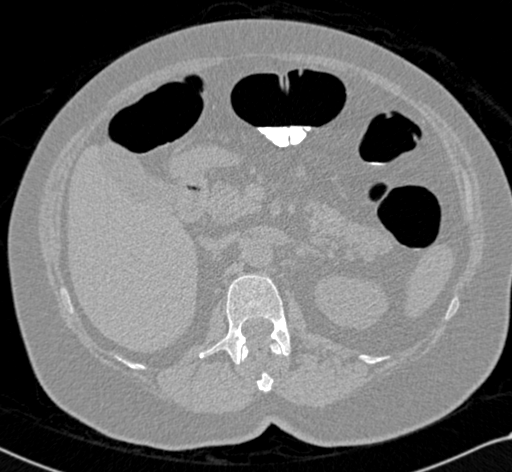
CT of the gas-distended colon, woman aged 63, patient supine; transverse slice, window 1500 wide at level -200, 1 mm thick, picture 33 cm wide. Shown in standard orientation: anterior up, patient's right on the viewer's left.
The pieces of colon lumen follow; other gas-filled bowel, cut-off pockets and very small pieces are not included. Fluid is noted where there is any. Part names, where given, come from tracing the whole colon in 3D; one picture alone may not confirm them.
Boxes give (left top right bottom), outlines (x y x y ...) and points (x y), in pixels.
Level: about 10 cm above the iliac crests. The open lumen of the colon shows in 5 places.
1. Right colic (hepatic) flexure, on the patient's right: outline (190 76 201 81 198 94 202 108 184 133 141 152 132 151 111 138 110 122 121 110 163 85 184 83); 3.4 cm wide.
2. Transverse colon, near the midline: (231 70 345 126); 3.4 cm wide; gas-filled; some tagged residue lies along the wall.
3. Splenic flexure running into the transverse colon, on the patient's left: (360 112 420 161); 2.6 cm wide.
4. Splenic flexure, on the patient's left: (370 185 385 199); 0.7 cm wide.
5. Descending colon near the splenic flexure, on the patient's left: (378 186 439 246); 3.6 cm wide.
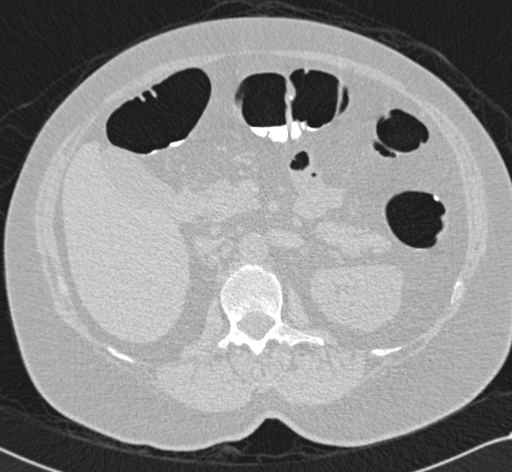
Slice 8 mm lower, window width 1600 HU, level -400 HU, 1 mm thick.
The open lumen of the colon shows in 5 places.
1. Right colic (hepatic) flexure, on the patient's right: outline (187 69 202 71 210 90 204 108 181 143 169 142 148 152 136 152 109 139 107 122 117 109 136 97 145 102 146 91 156 98 153 86); 3.3 cm wide; a little fluid, contrast-tagged, about 960 HU, up to 5 mm deep, fluid at (170 139 182 145).
2. Transverse colon, near the midline: (237 73 285 125); 2.7 cm wide; gas-filled; some tagged residue lies along the wall.
3. Transverse colon, on the patient's left: (290 69 337 126); 2.6 cm wide; gas-filled; some tagged residue lies along the wall.
4. Transverse colon near the splenic flexure, on the patient's left: (377 110 427 151); 2.4 cm wide.
5. Descending colon near the splenic flexure, on the patient's left: (387 192 444 247); 3.3 cm wide.
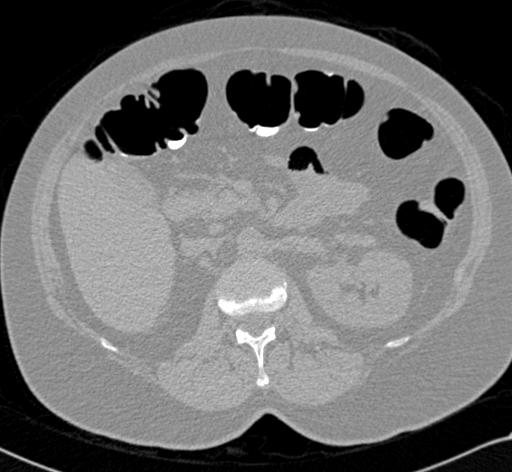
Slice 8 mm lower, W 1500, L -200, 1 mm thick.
The open lumen of the colon shows in 7 places.
1. Ascending colon near the right colic (hepatic) flexure, on the patient's right: (86 141 101 158); 0.7 cm wide.
2. Right colic (hepatic) flexure, on the patient's right: outline (191 69 204 77 206 95 193 122 196 131 177 128 183 137 187 135 182 145 171 148 165 136 165 147 156 140 155 150 149 154 129 153 102 127 113 151 103 146 96 128 105 114 122 108 124 97 131 95 138 101 142 95 147 109 150 102 159 109 157 99 161 93 153 84 172 71); 3.1 cm wide; under 5% fluid, tagged (1860 HU), up to 9 mm deep, fluid at (167 135 187 148).
3. Transverse colon, near the midline: (227 70 290 127); 2.7 cm wide; gas, with bright residue at its wall.
4. Transverse colon, on the patient's left: (294 71 363 127); 3.0 cm wide; gas, with bright residue at its wall.
5. Transverse colon near the splenic flexure, on the patient's left: (379 109 432 158); 2.6 cm wide.
6. Descending colon near the splenic flexure, on the patient's left: outline (408 201 416 202 416 208 419 211 431 214 442 223 441 237 436 246 428 247 423 245 419 240 404 233 398 225 397 212 399 207); 1.9 cm wide.
7. Descending colon, on the patient's left: (435 179 463 218); 1.8 cm wide.